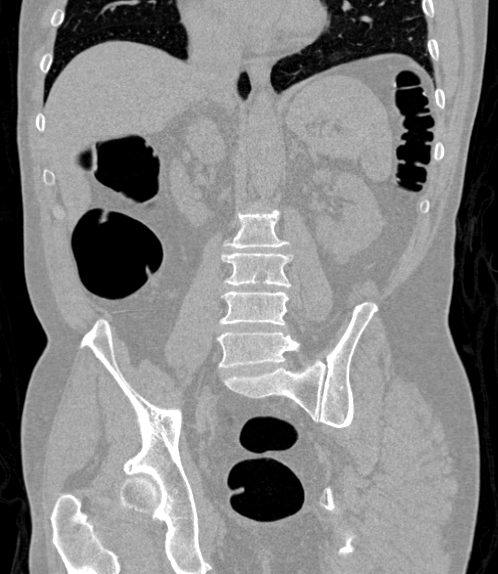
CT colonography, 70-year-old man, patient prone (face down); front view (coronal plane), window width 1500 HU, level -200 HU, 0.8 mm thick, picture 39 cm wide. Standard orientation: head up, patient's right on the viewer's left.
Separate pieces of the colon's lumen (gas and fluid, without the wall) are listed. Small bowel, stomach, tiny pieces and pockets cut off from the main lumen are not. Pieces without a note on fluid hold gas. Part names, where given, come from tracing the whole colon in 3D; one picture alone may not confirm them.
Pixels: a box is [left, top, right, bottom], an outline [x, y, x, y, ...], a point [x, y].
7 separate pieces of colon lumen.
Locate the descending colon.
On the patient's left, [396, 87, 433, 190], 2.0 cm wide.
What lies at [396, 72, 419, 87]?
Left colic (splenic) flexure, 1.1 cm wide.
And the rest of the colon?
Ascending colon near the cecum, on the patient's right, [72, 209, 162, 298], 5.4 cm wide.
Right colic (hepatic) flexure, on the patient's right, [81, 152, 90, 167], 0.6 cm wide.
Transverse colon running into the right colic (hepatic) flexure, on the patient's right, [95, 136, 158, 202], 4.1 cm wide.
Rectum, near the midline, [228, 458, 303, 520], 4.3 cm wide.
Sigmoid colon near the rectum, near the midline, [240, 417, 296, 452], 2.6 cm wide.